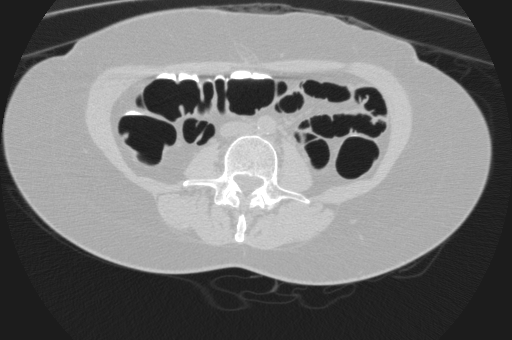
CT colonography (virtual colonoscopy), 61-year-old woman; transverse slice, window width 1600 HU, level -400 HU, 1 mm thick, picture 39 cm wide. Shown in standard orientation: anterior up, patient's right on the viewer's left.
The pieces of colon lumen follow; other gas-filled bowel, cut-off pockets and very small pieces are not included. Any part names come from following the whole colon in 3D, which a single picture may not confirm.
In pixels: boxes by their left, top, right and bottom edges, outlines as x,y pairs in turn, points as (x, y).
Position: prone (lying on the front), as the fluid layers on the front side.
Height: about 3 cm above the top of the iliac crests. Colon lumen: 4 pieces.
1. Ascending colon, on the patient's right: outline (126,116,149,117,173,127,175,131,174,141,171,144,163,143,160,158,156,163,142,159,140,152,126,142,129,132,119,131,120,121); 2.7 cm wide; gas-filled; some tagged residue lies along the wall.
2. Transverse colon, on the patient's right: (l=144, t=73, r=212, b=120); 2.7 cm wide; about 15% fluid, tagged (830 HU), up to 9 mm deep, fluid at (l=157, t=73, r=198, b=84).
3. Transverse colon, near the midline: (l=216, t=71, r=273, b=114); 2.9 cm wide; about 15% fluid, tagged (1390 HU), up to 8 mm deep, fluid at (l=230, t=71, r=270, b=80).
4. Descending colon, on the patient's left: (l=336, t=137, r=377, b=177); 2.6 cm wide; filled with gas.